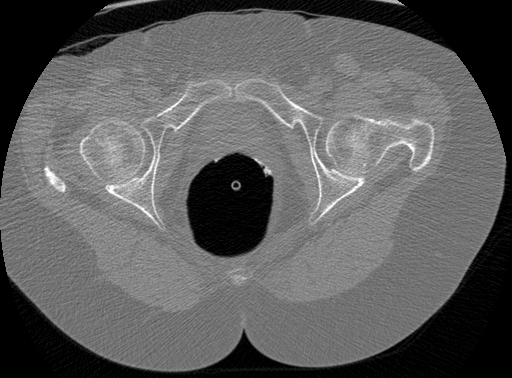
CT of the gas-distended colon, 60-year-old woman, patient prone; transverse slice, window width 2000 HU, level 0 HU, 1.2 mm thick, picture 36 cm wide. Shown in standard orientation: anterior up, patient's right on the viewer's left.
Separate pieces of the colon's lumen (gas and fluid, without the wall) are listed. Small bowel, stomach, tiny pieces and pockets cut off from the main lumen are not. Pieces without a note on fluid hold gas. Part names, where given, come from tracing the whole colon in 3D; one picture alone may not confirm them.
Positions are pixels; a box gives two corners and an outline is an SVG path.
The slice lies about 14 cm below the iliac crests. The open lumen of the colon shows in one place.
1. Rectum, near the midline: x1=188 y1=153 x2=272 y2=255; 5.8 cm wide; gas, with bright residue at its wall.